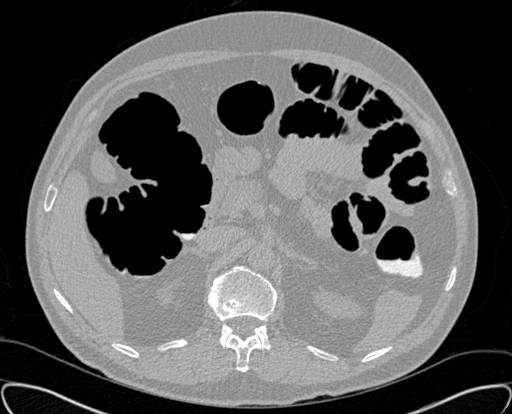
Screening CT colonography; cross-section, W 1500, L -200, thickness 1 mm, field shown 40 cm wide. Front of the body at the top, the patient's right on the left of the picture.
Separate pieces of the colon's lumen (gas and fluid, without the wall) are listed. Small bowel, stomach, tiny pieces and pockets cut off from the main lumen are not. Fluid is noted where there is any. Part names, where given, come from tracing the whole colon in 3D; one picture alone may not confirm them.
In pixels: boxes by their left, top, right and bottom edges, outlines as x,y pairs in turn, points as (x, y).
The fluid lies against the posterior wall of the bowel, so the patient is supine (face up).
Height: about 12 cm above the top of the iliac crests. Colon lumen: 3 pieces.
| Part | Side | Place | Width | Content |
| --- | --- | --- | --- | --- |
| transverse colon running into the hepatic flexure | on the patient's right | outline (144,92,173,107,176,131,194,138,211,186,208,202,199,205,204,216,195,236,183,238,174,228,181,243,177,254,160,255,161,268,139,277,112,263,91,233,86,211,90,200,101,198,99,214,104,214,112,197,122,212,121,193,136,186,146,198,142,184,158,185,134,177,99,137,111,115) | 5.3 cm | a little fluid, tagged (440 HU), up to 6 mm deep, fluid at (l=180, t=232, r=195, b=239) |
| transverse colon | near the midline | (l=218, t=81, r=273, b=134) | 3.7 cm | gas |
| descending colon | on the patient's left | (l=376, t=227, r=414, b=276) | 2.6 cm | 35% of it is fluid, tagged bright, near 440 HU, up to 16 mm deep, fluid at (l=377, t=257, r=413, b=276) |